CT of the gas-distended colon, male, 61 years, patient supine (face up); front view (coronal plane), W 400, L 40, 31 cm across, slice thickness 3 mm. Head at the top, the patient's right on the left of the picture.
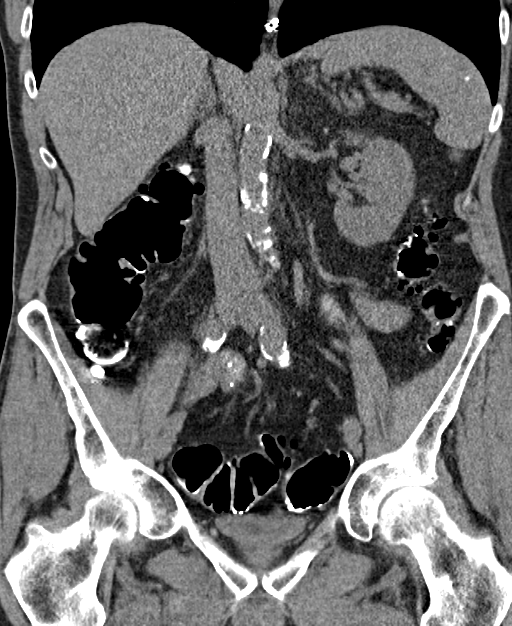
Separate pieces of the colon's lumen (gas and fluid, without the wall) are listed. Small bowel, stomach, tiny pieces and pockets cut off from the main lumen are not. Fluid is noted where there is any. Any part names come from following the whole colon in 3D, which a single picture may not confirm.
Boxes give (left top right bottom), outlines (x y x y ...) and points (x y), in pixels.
The open lumen of the colon shows in 12 places.
Hepatic flexure running into the ascending colon, on the patient's right, at outline (163 172 178 173 192 187 197 183 202 187 201 192 190 193 187 212 177 221 183 226 177 255 161 260 154 247 153 260 149 260 144 252 139 252 143 268 118 255 118 270 133 273 121 275 120 280 139 291 134 310 117 323 82 321 75 310 78 291 71 273 73 264 82 266 90 260 81 252 81 246 98 248 96 235 108 221 125 213 135 198 163 205 162 199 151 194 155 178): 3.0 cm wide, gas-filled; some tagged residue lies along the wall. Ascending colon, on the patient's right, at (77 327 129 362): 2.1 cm wide, part gas, part fluid. Sigmoid colon, on the patient's right, at outline (201 448 214 449 219 456 219 461 208 475 199 482 196 488 190 490 187 486 188 477 185 473 178 473 174 466 174 459 176 454 183 449): 1.8 cm wide. Sigmoid colon, near the midline, at outline (225 466 228 467 228 504 227 509 222 508 218 511 214 508 214 500 210 499 208 504 205 497 208 487 213 485 216 477 221 473): 1.2 cm wide. Sigmoid colon, near the midline, at outline (253 454 258 456 266 466 271 467 276 472 276 480 273 481 266 490 260 493 253 472 248 470 246 472 246 478 253 498 248 502 245 508 236 508 238 472 243 468 245 459): 1.2 cm wide. Sigmoid colon, near the midline, at (263 434 281 463): 0.5 cm wide. Sigmoid colon, on the patient's left, at (288 461 329 506): 2.1 cm wide, gas-filled; some tagged residue lies along the wall. Sigmoid colon, on the patient's left, at (330 453 348 483): 1.0 cm wide. Junction of the sigmoid and descending colon, on the patient's left, at outline (413 244 415 244 416 246 420 246 425 258 432 258 433 256 436 258 436 262 433 265 427 263 424 266 422 269 422 272 424 273 423 275 413 275 412 273 406 273 399 268 402 258 401 253 410 249): 1.5 cm wide, gas, with bright residue at its wall. Junction of the sigmoid and descending colon, on the patient's left, at (424 291 445 305): 0.5 cm wide. Junction of the sigmoid and descending colon, on the patient's left, at (430 337 444 349): 0.7 cm wide. Junction of the sigmoid and descending colon, on the patient's left, at (436 299 454 316): 0.8 cm wide.